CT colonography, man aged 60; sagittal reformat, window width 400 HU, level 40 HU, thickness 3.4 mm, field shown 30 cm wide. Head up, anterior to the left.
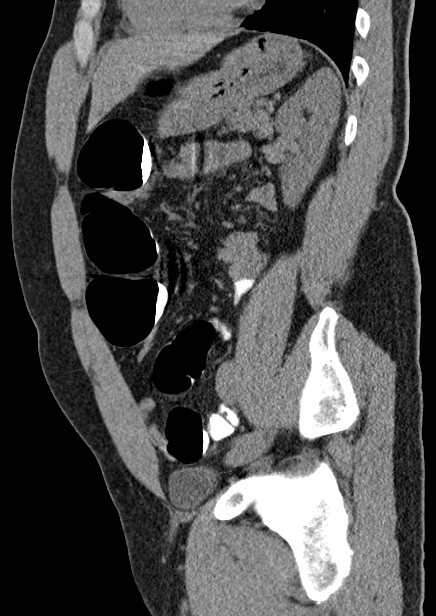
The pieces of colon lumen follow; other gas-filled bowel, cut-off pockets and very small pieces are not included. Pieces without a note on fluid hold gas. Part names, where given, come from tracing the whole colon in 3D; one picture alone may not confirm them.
Pixels: a box is [left, top, right, bottom], an outline [x, y, x, y, ...], a point [x, y].
Position: supine, as the fluid layers on the back side.
The plane lies 5 cm left of the midline. The open lumen of the colon shows in 5 places.
1. Transverse colon: [78, 121, 149, 189]; 4.0 cm wide; 10% of it is fluid, tagged bright, near 3030 HU, up to 7 mm deep, fluid at [140, 143, 149, 181].
2. Transverse colon: [83, 197, 158, 272]; 4.1 cm wide.
3. Transverse colon: [87, 279, 166, 344]; 4.0 cm wide; fluid fills about 10%, contrast-tagged, about 990 HU, up to 9 mm deep, fluid at [154, 283, 166, 319].
4. Sigmoid colon: outline [201, 322, 208, 324, 211, 337, 199, 374, 194, 376, 190, 371, 186, 371, 183, 377, 188, 383, 182, 388, 160, 387, 156, 382, 155, 368, 162, 351, 170, 347, 182, 331]; 2.4 cm wide.
5. Sigmoid colon: [168, 410, 207, 460]; 2.4 cm wide; about 5% fluid, tagged bright, near 820 HU, up to 4 mm deep, fluid at [202, 432, 207, 451].